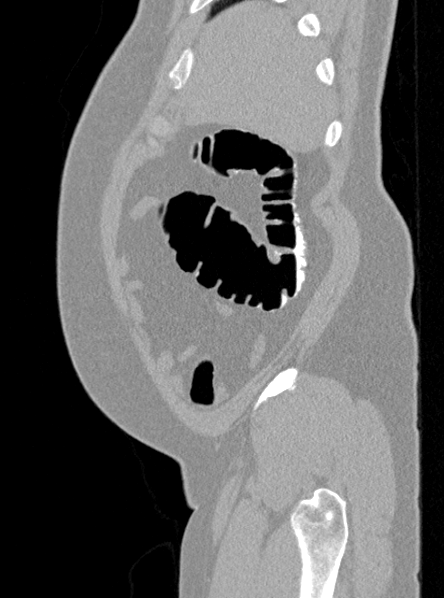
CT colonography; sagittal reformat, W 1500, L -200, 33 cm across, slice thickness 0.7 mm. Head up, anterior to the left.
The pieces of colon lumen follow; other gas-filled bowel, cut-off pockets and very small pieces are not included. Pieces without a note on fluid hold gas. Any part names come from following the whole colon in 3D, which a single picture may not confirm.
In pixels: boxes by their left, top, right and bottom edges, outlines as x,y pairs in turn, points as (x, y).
The fluid lies against the back wall of the bowel, so the patient is supine (lying on the back).
The plane lies 12 cm right of the midline. 5 separate pieces of colon lumen.
1. Cecum near the ascending colon: outline (186,191,214,199,204,218,205,229,219,207,228,212,231,222,245,228,257,247,265,248,272,265,278,265,282,255,302,252,305,265,300,268,303,280,297,293,290,296,287,288,282,287,278,307,266,310,262,301,255,306,249,303,250,293,243,302,235,301,236,293,227,298,219,294,223,282,220,278,210,287,200,283,197,277,202,260,197,261,192,271,181,268,164,220,169,201); 4.0 cm wide; about 5% fluid, contrast-tagged, about 790 HU, up to 9 mm deep, fluid at (l=294, t=252, r=305, b=293).
2. Hepatic flexure: (l=202, t=138, r=209, b=162); 0.6 cm wide.
3. Hepatic flexure: (l=212, t=130, r=292, b=175); 2.8 cm wide.
4. Ascending colon near the hepatic flexure: outline (285,173,291,173,292,176,291,186,289,189,286,190,290,198,276,198,269,200,262,199,263,195,269,195,274,193,282,194,285,192,283,189,270,189,266,185,264,185,266,179,269,179,270,177,282,176); 1.1 cm wide.
5. Ascending colon near the cecum: outline (293,203,294,206,292,206,290,210,292,213,297,214,298,219,297,221,290,222,293,227,299,227,301,232,303,249,300,250,296,250,291,246,270,242,267,226,282,225,285,223,285,220,277,217,268,218,266,217,271,212,263,209,264,205,292,205); 1.6 cm wide; 20% of it is fluid, tagged bright, near 800 HU, up to 8 mm deep, fluid at (l=292, t=213, r=298, b=221) and (l=293, t=226, r=303, b=250).